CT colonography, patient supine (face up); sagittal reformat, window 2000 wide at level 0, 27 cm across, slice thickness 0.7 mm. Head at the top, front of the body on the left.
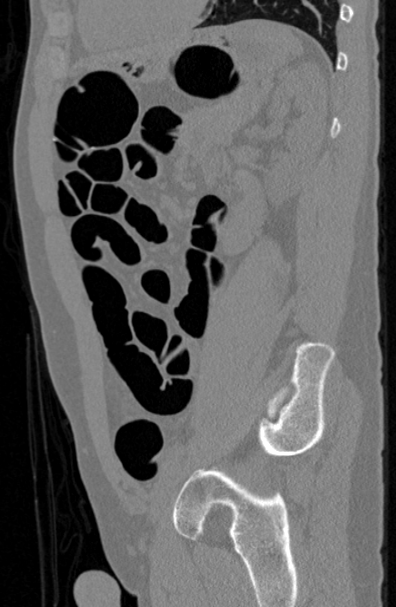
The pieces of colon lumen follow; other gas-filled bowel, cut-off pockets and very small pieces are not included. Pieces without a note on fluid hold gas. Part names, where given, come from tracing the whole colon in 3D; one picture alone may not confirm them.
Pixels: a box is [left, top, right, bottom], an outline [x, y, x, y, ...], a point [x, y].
The plane lies 5 cm left of the midline. Colon lumen: 4 pieces.
| Part | Place | Width |
| --- | --- | --- |
| transverse colon | [55, 71, 137, 149] | 4.0 cm |
| transverse colon | [56, 142, 76, 161] | 0.8 cm |
| sigmoid colon | [115, 420, 162, 480] | 2.8 cm |
| descending colon near the splenic flexure | [175, 46, 237, 97] | 3.4 cm |